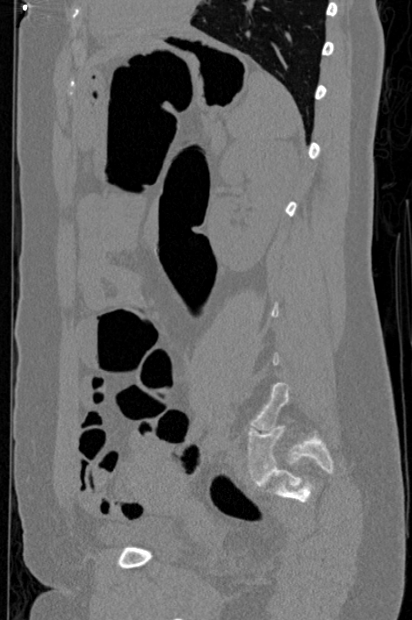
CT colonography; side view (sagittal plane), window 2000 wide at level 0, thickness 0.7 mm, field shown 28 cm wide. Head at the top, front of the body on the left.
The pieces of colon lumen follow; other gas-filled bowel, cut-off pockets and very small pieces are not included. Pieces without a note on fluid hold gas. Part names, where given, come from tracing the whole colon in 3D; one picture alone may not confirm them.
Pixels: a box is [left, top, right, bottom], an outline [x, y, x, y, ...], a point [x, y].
Position: prone, as the fluid layers on the anterior side.
The plane lies 4 cm left of the midline. Colon lumen: 5 pieces.
1. Loop of colon: [75, 309, 157, 370]; 4.0 cm wide; fluid fills about 25%, not tagged, about 30 HU, up to 19 mm deep, fluid at [75, 316, 101, 369].
2. Loop of colon: [92, 51, 191, 191]; 4.8 cm wide; about 10% fluid, untagged (30 HU), up to 12 mm deep, fluid at [92, 111, 108, 182].
3. Loop of colon: [141, 349, 171, 388]; 1.9 cm wide.
4. Loop of colon: outline [193, 145, 204, 156, 209, 185, 203, 219, 190, 229, 207, 238, 216, 264, 213, 283, 195, 313, 164, 269, 159, 244, 155, 248, 143, 228, 151, 218, 155, 199, 164, 191, 174, 159]; 3.4 cm wide; 5% of it is fluid, untagged (60 HU), up to 12 mm deep, fluid at [143, 198, 159, 246].
5. Loop of colon: outline [217, 477, 228, 479, 243, 496, 251, 501, 260, 514, 259, 518, 245, 519, 222, 511, 214, 503, 211, 496, 210, 489, 214, 479]; 1.8 cm wide.